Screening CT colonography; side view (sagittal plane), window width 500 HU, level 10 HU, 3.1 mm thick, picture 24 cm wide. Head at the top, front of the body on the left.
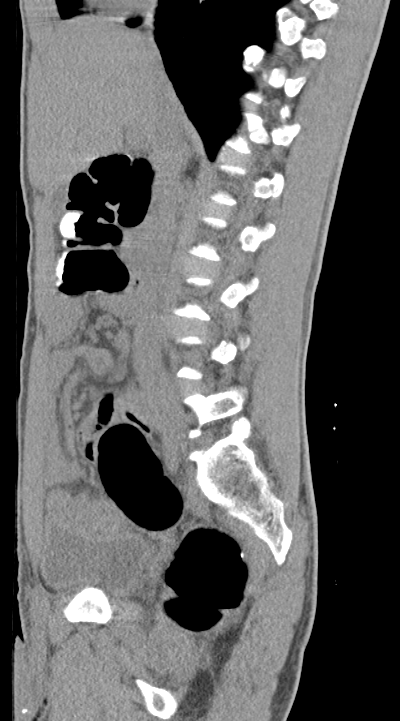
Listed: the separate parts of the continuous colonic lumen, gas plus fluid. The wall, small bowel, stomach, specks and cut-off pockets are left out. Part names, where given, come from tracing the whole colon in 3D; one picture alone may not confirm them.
Pixels: a box is [left, top, right, bottom], an outline [x, y, x, y, ...], a point [x, y].
Position: prone (face down), as the fluid layers on the anterior side.
The plane lies 2 cm right of the midline. The open lumen of the colon shows in 4 places.
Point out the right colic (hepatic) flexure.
Outline [111, 156, 125, 156, 129, 168, 134, 168, 136, 162, 149, 167, 148, 197, 142, 218, 133, 225, 124, 225, 119, 219, 121, 199, 111, 202, 107, 198, 102, 205, 111, 211, 111, 221, 100, 214, 94, 221, 115, 227, 120, 233, 117, 242, 109, 239, 87, 242, 84, 235, 64, 235, 61, 220, 74, 214, 81, 218, 86, 213, 67, 206, 73, 201, 72, 181, 84, 175, 90, 185, 97, 186, 100, 180, 90, 169, 98, 159], 2.2 cm wide, fluid fills about 5%, contrast-tagged, about 490 HU, up to 13 mm deep, fluid at [60, 214, 80, 236].
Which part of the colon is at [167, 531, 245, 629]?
Rectum near the sigmoid colon, 4.2 cm wide, filled with gas.
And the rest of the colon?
Transverse colon near the right colic (hepatic) flexure, [57, 252, 127, 292], 2.3 cm wide, fluid fills about 5%, contrast-tagged, about 490 HU, up to 6 mm deep, fluid at [57, 257, 66, 283].
Sigmoid colon, outline [120, 425, 131, 426, 141, 435, 157, 460, 160, 476, 178, 495, 179, 513, 166, 526, 148, 527, 137, 522, 104, 483, 101, 439, 108, 430], 3.5 cm wide, gas-filled, no fluid.